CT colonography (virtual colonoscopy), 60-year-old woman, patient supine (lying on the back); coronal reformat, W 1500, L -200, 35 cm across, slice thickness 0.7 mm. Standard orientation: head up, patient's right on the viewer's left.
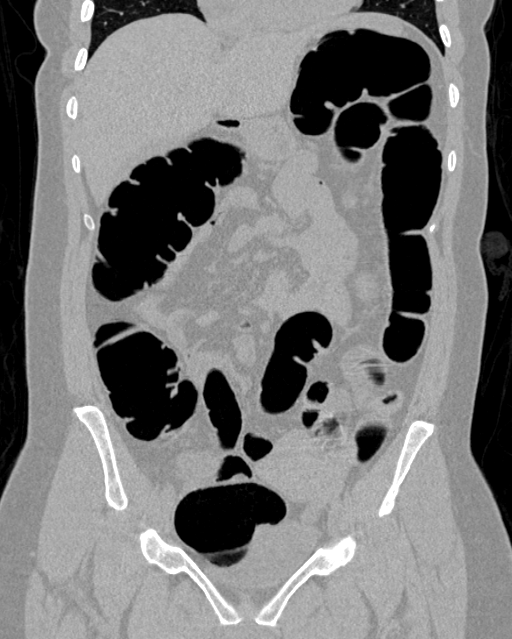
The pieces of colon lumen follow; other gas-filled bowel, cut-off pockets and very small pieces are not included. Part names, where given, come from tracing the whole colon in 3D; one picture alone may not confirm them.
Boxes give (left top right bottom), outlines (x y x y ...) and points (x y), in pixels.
Colon lumen: 11 pieces.
1. Right colic (hepatic) flexure running into the ascending colon, on the patient's right: outline (202 139 238 150 239 174 226 184 216 176 214 185 204 180 213 207 201 224 176 213 191 235 180 250 167 244 173 259 154 256 165 264 161 276 119 299 103 295 93 268 100 262 110 266 99 234 103 214 115 216 119 210 109 205 112 192 123 182 140 184 130 177 137 166 155 157 172 165 170 152 190 154 189 145); 4.2 cm wide; gas-filled, no fluid.
2. Ascending colon, on the patient's right: outline (116 322 125 322 126 324 131 325 111 335 110 337 103 340 100 344 95 346 94 342 96 340 96 334 99 328 104 325 115 324); 1.0 cm wide; filled with gas.
3. Ascending colon, on the patient's right: outline (142 332 154 336 161 342 161 349 171 349 176 357 174 366 165 371 167 376 177 374 176 381 164 384 166 389 171 388 169 398 178 394 178 385 183 381 190 382 196 391 191 415 169 430 171 424 165 424 149 440 135 437 128 430 133 416 122 417 113 408 111 391 102 378 97 356 100 349); 4.4 cm wide; gas-filled, no fluid.
4. Cecum, near the midline: outline (243 482 274 492 282 500 285 512 276 523 255 523 255 527 260 527 253 527 246 543 225 548 225 553 244 550 235 560 227 559 229 564 225 568 219 568 179 536 176 510 191 492); 4.3 cm wide; almost all gas.
5. Upper cecum or lowest ascending colon, on the patient's right: outline (197 452 212 452 219 456 217 459 209 464 210 469 204 470 203 472 195 472 191 474 192 471 190 469 178 466 179 463 188 459 192 454); 1.4 cm wide; fluid-filled, almost no gas, untagged (30 HU).
6. Sigmoid colon, near the midline: outline (304 312 322 315 330 326 331 337 325 347 312 338 311 345 316 352 307 361 296 354 291 356 305 368 304 383 287 409 271 412 262 404 261 393 262 381 275 349 276 335 286 321); 2.7 cm wide; no fluid.
7. Splenic flexure running into the transverse colon, on the patient's left: outline (359 29 419 45 428 58 427 78 386 96 370 94 364 86 357 98 341 106 327 99 323 105 332 115 325 131 303 133 294 121 303 115 291 111 290 106 303 59 329 39 326 35 342 30 353 35); 4.1 cm wide; gas only.
8. Sigmoid colon, on the patient's left: outline (360 102 377 106 385 116 385 121 378 123 378 138 371 146 346 147 359 154 358 157 351 160 344 154 343 150 346 148 337 143 335 128 341 113); 2.8 cm wide; gas-filled, no fluid.
9. Transverse colon, on the patient's left: outline (364 271 369 272 373 275 376 282 384 285 381 286 378 291 373 294 371 302 367 305 361 305 361 301 355 297 353 287 348 281 348 277 356 274 357 272); 1.7 cm wide; fluid-filled, almost no gas, not tagged, about 10 HU.
10. Sigmoid colon, on the patient's left: (382 126 441 361); 4.0 cm wide; gas-filled, no fluid.
11. Descending colon running into the splenic flexure, on the patient's left: (389 85 431 120); 2.0 cm wide; filled with gas.